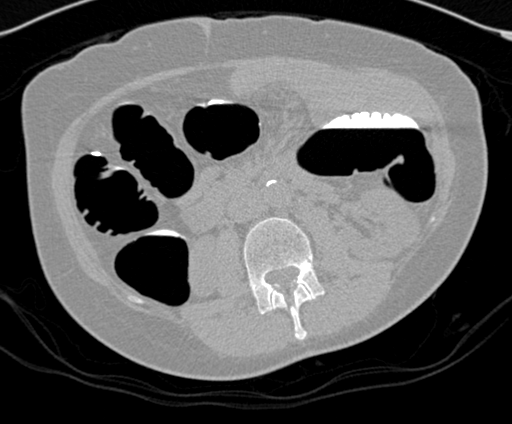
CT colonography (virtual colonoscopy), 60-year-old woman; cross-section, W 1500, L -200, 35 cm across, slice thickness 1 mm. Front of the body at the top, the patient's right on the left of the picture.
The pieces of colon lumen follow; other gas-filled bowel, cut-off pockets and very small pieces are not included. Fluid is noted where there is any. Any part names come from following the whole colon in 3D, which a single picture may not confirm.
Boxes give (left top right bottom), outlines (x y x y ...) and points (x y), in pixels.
Patient prone (lying on the front): fluid settles along the front wall.
Level: about 6 cm above the top of the iliac crests. 5 separate pieces of colon lumen.
1. Colon, on the patient's right: outline (86 155 105 159 101 168 106 169 98 173 99 180 110 177 115 167 121 167 133 177 136 191 142 190 138 199 145 197 156 208 157 218 150 226 112 234 111 228 105 231 97 228 101 224 99 220 93 224 86 220 90 211 86 207 81 211 77 205 77 177 74 174 77 162); 3.3 cm wide; gas, with bright residue at its wall.
2. Colon, on the patient's right: outline (127 105 139 106 141 119 153 117 192 166 191 184 180 195 166 196 144 177 134 165 134 158 122 157 121 143 114 135 113 115 118 108); 2.9 cm wide.
3. Colon, on the patient's right: (115 231 188 305); 4.2 cm wide; 5% of it is fluid, tagged bright, near 650 HU, up to 5 mm deep, fluid at (149 231 179 237).
4. Colon, on the patient's right: (183 99 258 159); 3.6 cm wide; 5% of it is fluid, tagged bright, near 470 HU, up to 7 mm deep, fluid at (199 99 231 108).
5. Colon, on the patient's left: outline (361 112 401 114 417 124 433 166 434 187 428 198 409 200 394 187 389 171 404 163 401 153 382 167 355 167 350 174 343 175 314 173 299 163 299 150 323 125 339 116); 3.9 cm wide; fluid fills about 15%, tagged (920 HU), up to 13 mm deep, fluid at (321 112 418 130).